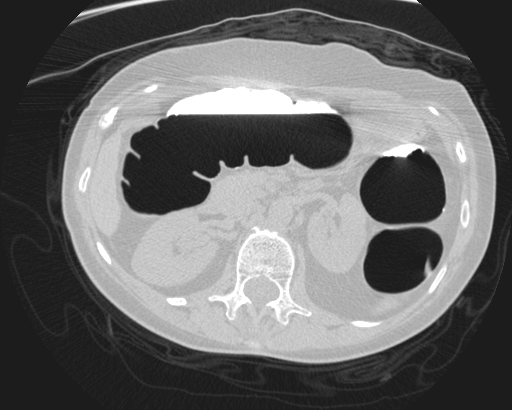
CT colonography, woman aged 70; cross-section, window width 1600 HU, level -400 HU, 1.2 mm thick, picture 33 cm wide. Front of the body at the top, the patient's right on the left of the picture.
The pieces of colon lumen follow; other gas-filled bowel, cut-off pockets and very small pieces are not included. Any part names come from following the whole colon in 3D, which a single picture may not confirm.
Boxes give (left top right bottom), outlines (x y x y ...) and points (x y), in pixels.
Position: prone, as the fluid layers on the front side.
Level: about 9 cm above the top of the iliac crests. Colon lumen: 3 pieces.
1. Colonic loop, across the midline: outline (238 87 274 90 293 102 326 104 350 130 347 153 333 164 313 168 297 160 293 153 278 165 252 165 247 154 235 166 219 159 219 170 214 176 195 169 191 172 209 183 209 190 199 203 164 213 132 208 122 182 130 185 123 174 127 155 141 158 131 145 133 135 150 126 157 130 158 122 165 120 169 110 185 98); 4.5 cm wide; fluid fills about 20%, contrast-tagged, about 1020 HU, up to 22 mm deep, fluid at (167 87 336 120).
2. Colonic loop, on the patient's left: (360 144 444 223); 4.8 cm wide; about 5% fluid, contrast-tagged, about 1870 HU, up to 10 mm deep, fluid at (382 144 422 158).
3. Colonic loop, on the patient's left: (364 228 441 292); 3.8 cm wide; gas-filled, no fluid.